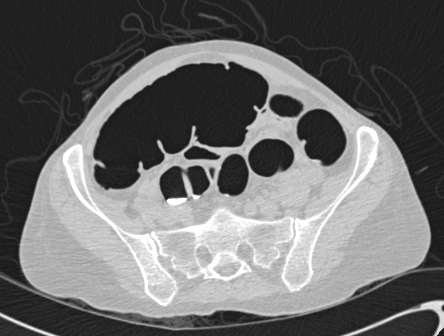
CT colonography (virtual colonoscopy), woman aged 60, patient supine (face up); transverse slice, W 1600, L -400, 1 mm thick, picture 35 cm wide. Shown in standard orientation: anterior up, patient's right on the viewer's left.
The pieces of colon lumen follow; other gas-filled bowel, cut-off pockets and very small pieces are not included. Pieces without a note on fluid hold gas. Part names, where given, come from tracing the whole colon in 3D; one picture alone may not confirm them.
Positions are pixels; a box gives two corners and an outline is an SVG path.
The slice lies about 4 cm below the iliac crests. The open lumen of the colon shows in 7 places.
1. Cecum near the ascending colon, on the patient's right: outline M229 62L257 73L267 84L264 103L260 108L252 106L255 117L244 127L247 130L239 145L202 143L193 124L188 143L176 152H167L158 138L156 144L163 154L162 160L148 168L139 160V175L130 185L105 188L97 181L95 166H106L94 157L95 146L103 125L116 109L177 68L205 63L222 64L228 70Z; 5.2 cm wide.
2. Sigmoid colon, on the patient's right: x1=160 y1=167 x2=187 y2=203; 1.8 cm wide; fluid fills about 15%, tagged (1810 HU), up to 5 mm deep, fluid at x1=167 y1=197 x2=187 y2=203.
3. Sigmoid colon, near the midline: outline M194 166H199L203 169L208 181L207 187L201 193H199L197 197L192 196L194 194L193 187L187 173L188 169Z; 1.3 cm wide.
4. Sigmoid colon, near the midline: x1=218 y1=155 x2=247 y2=194; 2.2 cm wide.
5. Sigmoid colon, on the patient's left: x1=249 y1=139 x2=293 y2=176; 2.5 cm wide.
6. Transverse colon, on the patient's left: x1=270 y1=95 x2=301 y2=116; 1.5 cm wide.
7. Junction of the sigmoid and descending colon, on the patient's left: x1=297 y1=109 x2=345 y2=164; 3.0 cm wide.